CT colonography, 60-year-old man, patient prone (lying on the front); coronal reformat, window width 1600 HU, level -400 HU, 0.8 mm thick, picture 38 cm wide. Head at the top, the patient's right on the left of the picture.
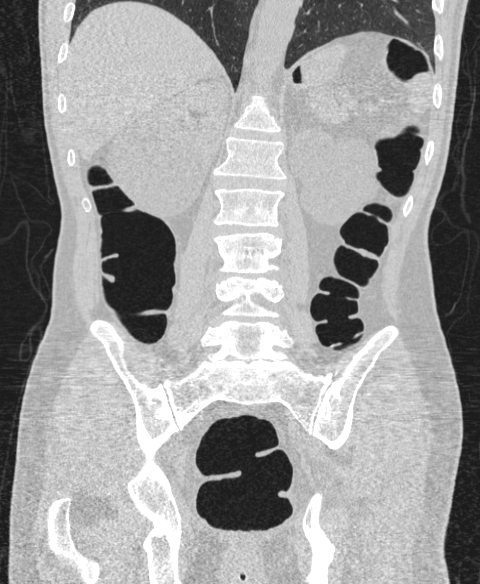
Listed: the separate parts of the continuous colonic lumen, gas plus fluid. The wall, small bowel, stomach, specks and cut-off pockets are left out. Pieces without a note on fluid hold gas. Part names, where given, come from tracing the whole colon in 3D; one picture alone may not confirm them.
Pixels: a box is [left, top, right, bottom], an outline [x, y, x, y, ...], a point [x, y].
The open lumen of the colon shows in 9 places.
1. Ascending colon near the hepatic flexure, on the patient's right: [88, 167, 111, 184]; 1.2 cm wide.
2. Ascending colon, on the patient's right: outline [115, 186, 132, 203, 122, 212, 137, 210, 158, 218, 168, 227, 174, 241, 174, 283, 169, 305, 134, 314, 165, 316, 163, 333, 152, 342, 136, 338, 105, 295, 103, 280, 114, 283, 116, 278, 104, 272, 102, 264, 119, 254, 102, 256, 103, 215, 93, 192]; 4.6 cm wide.
3. Rectum, across the midline: [196, 416, 291, 530]; 4.3 cm wide.
4. Descending colon near the sigmoid colon, on the patient's left: [311, 278, 362, 348]; 2.2 cm wide.
5. Descending colon, on the patient's left: outline [341, 246, 354, 251, 362, 257, 376, 261, 377, 265, 364, 285, 360, 285, 342, 276, 338, 272, 335, 263, 335, 254]; 2.1 cm wide.
6. Descending colon, on the patient's left: [340, 213, 387, 255]; 2.6 cm wide.
7. Descending colon, on the patient's left: outline [372, 204, 386, 207, 390, 211, 390, 218, 386, 220, 379, 215, 364, 210, 365, 207]; 0.8 cm wide.
8. Descending colon, on the patient's left: [376, 128, 422, 196]; 3.0 cm wide.
9. Splenic flexure, on the patient's left: [387, 39, 427, 79]; 2.3 cm wide.